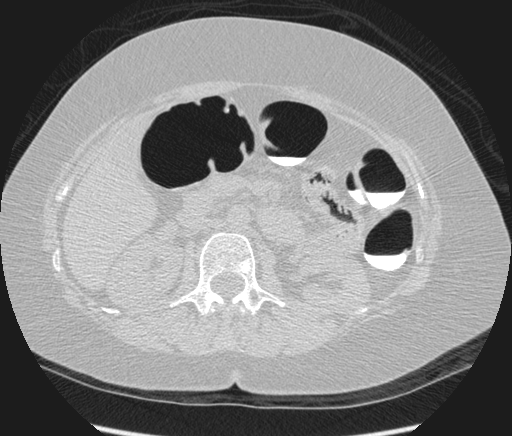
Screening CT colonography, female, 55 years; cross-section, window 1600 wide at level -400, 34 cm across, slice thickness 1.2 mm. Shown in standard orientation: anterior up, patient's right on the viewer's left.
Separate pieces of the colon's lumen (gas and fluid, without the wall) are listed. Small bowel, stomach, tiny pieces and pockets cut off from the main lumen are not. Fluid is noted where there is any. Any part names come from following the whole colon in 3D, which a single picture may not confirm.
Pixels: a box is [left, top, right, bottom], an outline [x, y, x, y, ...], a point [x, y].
The fluid lies against the back wall of the bowel, so the patient is supine (lying on the back).
Level: about 7 cm above the iliac crests. 4 separate pieces of colon lumen.
1. Right colic (hepatic) flexure running into the ascending colon, near the midline: [141, 96, 253, 187]; 4.4 cm wide.
2. Transverse colon, on the patient's left: [263, 102, 326, 165]; 3.4 cm wide; 10% of it is fluid, tagged bright, near 1390 HU, up to 7 mm deep, fluid at [270, 155, 305, 165].
3. Transverse colon, on the patient's left: outline [375, 149, 384, 151, 391, 158, 404, 181, 402, 195, 384, 207, 375, 207, 365, 200, 358, 202, 351, 195, 347, 184, 347, 178, 351, 175, 354, 189, 366, 190, 360, 171, 368, 163, 363, 158, 365, 155]; 2.5 cm wide; about 30% fluid, tagged (1660 HU), up to 13 mm deep, fluid at [350, 189, 403, 207].
4. Descending colon, on the patient's left: [365, 210, 411, 270]; 2.8 cm wide; 30% of it is fluid, contrast-tagged, about 1230 HU, up to 15 mm deep, fluid at [365, 249, 407, 270].